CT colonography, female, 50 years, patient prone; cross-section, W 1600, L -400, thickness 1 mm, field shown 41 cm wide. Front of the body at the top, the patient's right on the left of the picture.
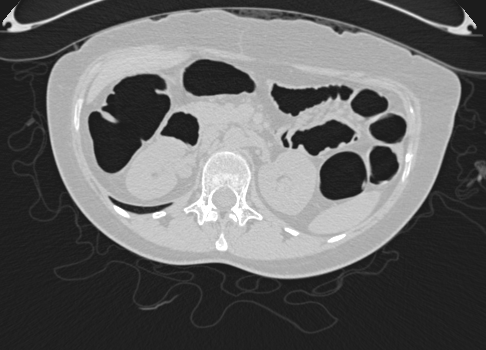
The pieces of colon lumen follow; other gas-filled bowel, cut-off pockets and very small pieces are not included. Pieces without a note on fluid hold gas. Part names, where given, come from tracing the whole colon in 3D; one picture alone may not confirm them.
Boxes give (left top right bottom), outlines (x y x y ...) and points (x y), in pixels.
The slice lies about 11 cm above the iliac crests. 3 separate pieces of colon lumen.
1. Colonic loop, on the patient's right: outline (137 75 156 75 162 79 164 88 155 88 154 92 167 96 169 107 153 133 147 139 139 139 140 145 127 162 109 172 97 161 89 116 98 112 108 122 117 123 119 121 102 108 108 104 108 96 115 94 116 85); 3.9 cm wide.
2. Colonic loop, near the midline: (184 60 253 95); 3.0 cm wide.
3. Colonic loop, on the patient's left: (320 152 365 199); 3.5 cm wide.